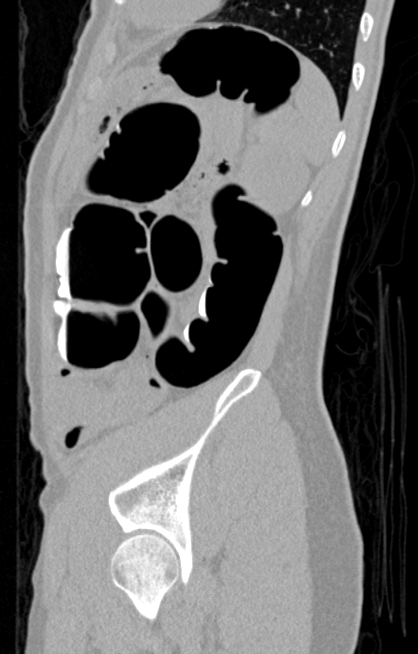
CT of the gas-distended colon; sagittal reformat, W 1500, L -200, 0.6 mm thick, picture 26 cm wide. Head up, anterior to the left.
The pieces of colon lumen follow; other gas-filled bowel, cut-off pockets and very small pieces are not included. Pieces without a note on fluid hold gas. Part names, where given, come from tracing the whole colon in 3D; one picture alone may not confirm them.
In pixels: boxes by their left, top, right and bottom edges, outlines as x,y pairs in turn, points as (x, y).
Position: prone (lying on the front), as the fluid layers on the front side.
The plane lies 7 cm left of the midline. 7 separate pieces of colon lumen.
1. Colon: (l=54, t=302, r=138, b=367); 3.1 cm wide; fluid fills about 15%, tagged bright, near 670 HU, up to 10 mm deep, fluid at (l=54, t=302, r=70, b=359).
2. Colon: (l=56, t=204, r=149, b=303); 4.8 cm wide; fluid fills about 10%, tagged bright, near 710 HU, up to 11 mm deep, fluid at (l=56, t=228, r=73, b=299).
3. Colon: (l=88, t=103, r=199, b=201); 4.8 cm wide.
4. Colon: outline (150,292,157,295,166,307,166,315,162,328,156,334,152,332,141,307,143,300); 1.4 cm wide.
5. Colon: (l=151, t=215, r=201, b=290); 3.0 cm wide.
6. Colon: outline (228,185,243,192,236,196,238,201,247,202,272,219,275,229,271,234,280,238,281,255,257,324,240,353,216,374,183,387,164,378,156,365,156,355,171,338,193,352,196,347,190,340,190,325,197,319,209,320,200,314,200,299,214,285,213,266,217,262,228,263,216,248,218,226,213,201); 3.5 cm wide; under 5% fluid, tagged (920 HU), up to 6 mm deep, fluid at (l=199, t=292, r=207, b=316).
7. Colon: (l=160, t=26, r=298, b=111); 3.6 cm wide.